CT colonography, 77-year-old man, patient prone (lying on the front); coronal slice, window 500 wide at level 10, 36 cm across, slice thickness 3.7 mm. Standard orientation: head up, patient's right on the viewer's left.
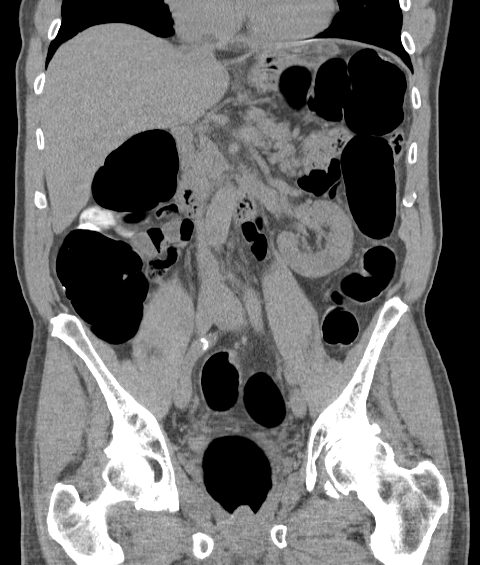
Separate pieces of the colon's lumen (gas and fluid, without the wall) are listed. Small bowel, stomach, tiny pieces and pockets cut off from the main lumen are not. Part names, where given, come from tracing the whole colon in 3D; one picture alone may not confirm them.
In pixels: boxes by their left, top, right and bottom edges, outlines as x,y pairs in turn, points as (x, y).
Colon lumen: 10 pieces.
Ascending colon, on the patient's right, at outline (74,231,96,233,123,243,128,247,122,250,123,255,134,253,140,260,138,269,120,275,123,283,141,275,146,284,136,328,122,341,110,341,97,334,94,328,108,318,88,321,72,302,83,298,67,296,70,290,58,275,57,261,62,251,68,259,81,255,80,248,66,242): 3.8 cm wide, gas-filled, no fluid. Transverse colon running into the right colic (hepatic) flexure, on the patient's right, at (l=93, t=130, r=177, b=209): 4.2 cm wide, gas only. Rectosigmoid region, near the midline, at (l=202, t=354, r=236, b=408): 2.6 cm wide, gas only. Rectum, near the midline, at (l=205, t=438, r=269, b=511): 4.5 cm wide, filled with gas. Sigmoid colon, on the patient's left, at (l=246, t=375, r=283, b=425): 2.4 cm wide, no fluid. Transverse colon, on the patient's left, at (l=282, t=69, r=308, b=96): 1.8 cm wide, gas only. Left colic (splenic) flexure running into the transverse colon, on the patient's left, at (l=311, t=50, r=404, b=133): 3.8 cm wide, gas-filled, no fluid. Sigmoid-descending junction, on the patient's left, at (l=323, t=313, r=356, b=342): 2.0 cm wide, gas only. Descending colon, on the patient's left, at (l=342, t=137, r=394, b=237): 3.7 cm wide, filled with gas. Descending colon, on the patient's left, at outline (376,248,386,249,392,254,391,272,384,286,377,293,365,300,359,299,347,293,343,286,346,279,354,276,364,279,371,279,376,276,367,269,365,263,366,254): 2.0 cm wide, gas-filled, no fluid.